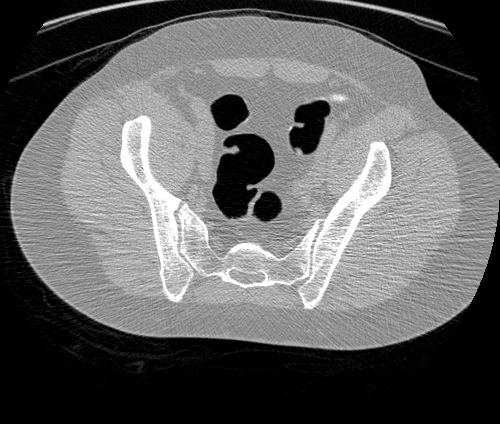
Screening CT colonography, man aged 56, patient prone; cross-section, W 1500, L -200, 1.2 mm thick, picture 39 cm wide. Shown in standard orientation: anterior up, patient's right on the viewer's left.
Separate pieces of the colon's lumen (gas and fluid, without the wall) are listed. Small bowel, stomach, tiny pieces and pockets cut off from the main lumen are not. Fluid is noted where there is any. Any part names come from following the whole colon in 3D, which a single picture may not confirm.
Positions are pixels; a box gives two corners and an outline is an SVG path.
Level: about 9 cm below the top of the iliac crests. 4 separate pieces of colon lumen.
1. Sigmoid colon, near the midline: x1=211 y1=95 x2=247 y2=129; 2.4 cm wide.
2. Rectosigmoid region, near the midline: outline M244 134L255 135L268 144L272 151L273 165L259 181L245 186L247 191L256 189L246 204L245 213L229 217L217 204L213 190L218 181L217 171L223 155H235L240 151L236 144L225 145L226 139Z; 2.8 cm wide.
3. Rectum, near the midline: x1=254 y1=192 x2=280 y2=220; 1.7 cm wide.
4. Sigmoid colon, on the patient's left: outline M320 97L327 99L326 102L329 110L323 117L322 130L315 148L305 153L301 146L292 145L290 142V132L294 127L302 128L305 125L304 122L295 120L296 110L302 105L318 102L319 99L317 98Z; 1.7 cm wide.